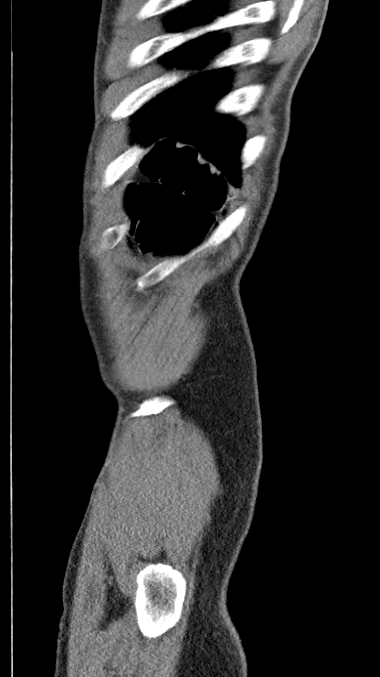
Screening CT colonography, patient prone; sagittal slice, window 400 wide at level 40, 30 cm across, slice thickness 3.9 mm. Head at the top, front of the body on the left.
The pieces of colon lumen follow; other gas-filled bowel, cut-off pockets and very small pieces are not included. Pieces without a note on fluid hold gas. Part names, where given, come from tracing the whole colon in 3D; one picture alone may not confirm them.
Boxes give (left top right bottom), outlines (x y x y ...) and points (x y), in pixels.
The plane lies 14 cm right of the midline. The open lumen of the colon shows in 2 places.
1. Loop of colon: (130 184 213 249); 4.1 cm wide.
2. Loop of colon: outline (169 141 172 142 172 150 175 152 184 149 192 151 195 154 195 165 198 168 206 168 211 179 220 179 222 200 218 208 206 208 186 193 190 179 180 190 162 180 162 170 158 176 153 176 141 167 158 146); 2.5 cm wide.